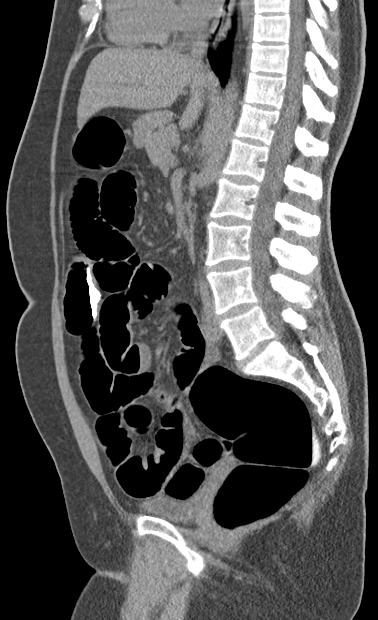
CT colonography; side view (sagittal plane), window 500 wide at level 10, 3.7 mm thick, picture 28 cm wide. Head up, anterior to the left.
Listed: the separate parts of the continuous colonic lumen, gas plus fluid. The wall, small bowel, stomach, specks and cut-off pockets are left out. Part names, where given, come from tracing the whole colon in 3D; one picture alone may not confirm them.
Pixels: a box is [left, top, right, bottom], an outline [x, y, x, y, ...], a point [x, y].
The fluid lies against the back wall of the bowel, so the patient is supine (lying on the back).
The plane lies in the midline. The open lumen of the colon shows in 5 places.
1. Transverse colon: [65, 264, 99, 333]; 2.4 cm wide; about 20% fluid, contrast-tagged, about 1390 HU, fluid at [84, 268, 99, 317].
2. Transverse colon running into the hepatic flexure: [74, 118, 123, 165]; 3.1 cm wide; filled with gas.
3. Cecum: [125, 407, 149, 426]; 1.3 cm wide; no fluid.
4. Rectosigmoid region: outline [212, 368, 224, 369, 245, 381, 278, 386, 293, 394, 303, 405, 309, 432, 317, 434, 320, 442, 321, 457, 316, 465, 241, 458, 234, 446, 250, 432, 242, 430, 232, 438, 223, 436, 203, 421, 192, 400, 197, 380]; 4.5 cm wide; about 5% fluid, contrast-tagged, about 210 HU, up to 10 mm deep, fluid at [309, 433, 321, 465].
5. Rectum: [215, 467, 305, 526]; 3.8 cm wide; gas only.